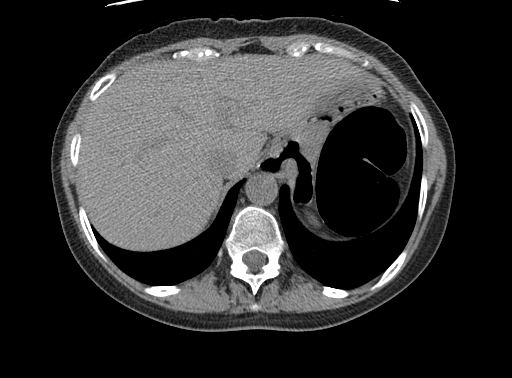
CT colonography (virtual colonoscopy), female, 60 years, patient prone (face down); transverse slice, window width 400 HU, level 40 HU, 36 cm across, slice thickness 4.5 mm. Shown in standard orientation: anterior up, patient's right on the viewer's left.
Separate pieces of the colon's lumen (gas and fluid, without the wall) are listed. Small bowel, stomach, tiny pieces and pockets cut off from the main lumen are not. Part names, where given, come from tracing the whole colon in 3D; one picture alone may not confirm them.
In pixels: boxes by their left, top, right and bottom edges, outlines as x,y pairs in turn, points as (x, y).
Level: about 18 cm above the iliac crests. One piece of colon lumen.
Descending colon running into the left colic (splenic) flexure, on the patient's left, at (l=317, t=108, r=405, b=234): 4.3 cm wide, gas-filled, no fluid.